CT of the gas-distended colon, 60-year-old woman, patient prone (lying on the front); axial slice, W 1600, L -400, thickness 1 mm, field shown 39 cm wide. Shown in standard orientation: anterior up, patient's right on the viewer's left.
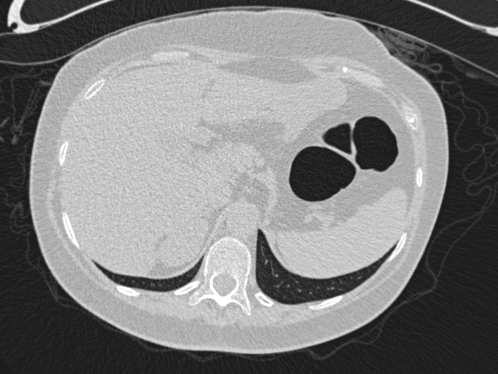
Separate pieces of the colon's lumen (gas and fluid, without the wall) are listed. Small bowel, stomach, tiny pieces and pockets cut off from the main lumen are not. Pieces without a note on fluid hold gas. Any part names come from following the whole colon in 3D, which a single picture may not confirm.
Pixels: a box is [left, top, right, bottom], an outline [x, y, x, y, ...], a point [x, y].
The slice lies about 17 cm above the iliac crests. 3 separate pieces of colon lumen.
| Part | Side | Place | Width |
| --- | --- | --- | --- |
| descending colon near the splenic flexure | on the patient's left | [289, 147, 354, 200] | 4.0 cm |
| splenic flexure | on the patient's left | [324, 124, 350, 152] | 1.6 cm |
| splenic flexure running into the transverse colon | on the patient's left | [353, 117, 397, 170] | 3.1 cm |